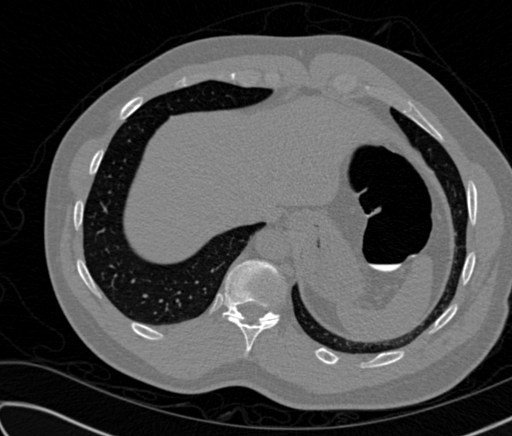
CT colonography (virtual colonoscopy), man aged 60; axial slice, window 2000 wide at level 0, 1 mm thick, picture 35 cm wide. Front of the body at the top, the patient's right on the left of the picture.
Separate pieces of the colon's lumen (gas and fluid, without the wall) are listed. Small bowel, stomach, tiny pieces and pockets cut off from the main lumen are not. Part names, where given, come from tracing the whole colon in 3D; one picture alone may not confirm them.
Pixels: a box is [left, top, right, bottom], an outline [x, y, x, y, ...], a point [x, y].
The fluid lies against the posterior wall of the bowel, so the patient is supine (face up).
The slice lies about 16 cm above the top of the iliac crests. One piece of colon lumen.
1. Splenic flexure running into the transverse colon, on the patient's left: [349, 146, 431, 271]; 3.7 cm wide; under 5% fluid, contrast-tagged, about 990 HU, up to 7 mm deep, fluid at [369, 262, 400, 271].
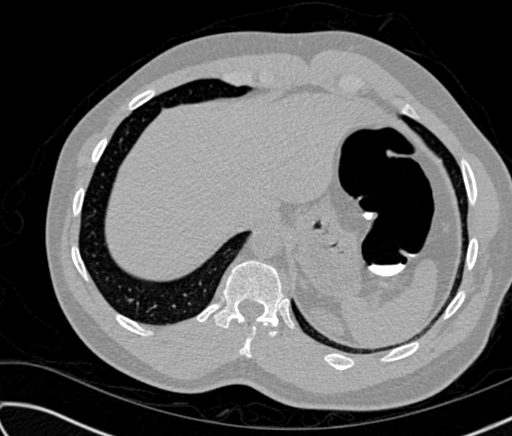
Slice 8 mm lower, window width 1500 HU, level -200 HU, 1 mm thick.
Colon lumen: one piece.
1. Splenic flexure running into the transverse colon, on the patient's left: outline [384, 128, 402, 135, 413, 149, 411, 153, 402, 153, 387, 148, 385, 155, 417, 163, 428, 181, 433, 203, 422, 246, 416, 252, 400, 247, 397, 251, 406, 261, 391, 275, 372, 271, 362, 253, 362, 244, 378, 212, 365, 210, 359, 202, 364, 196, 351, 195, 339, 176, 346, 139, 360, 130]; 4.1 cm wide; 5% of it is fluid, tagged bright, near 1050 HU, up to 10 mm deep, fluid at [369, 262, 404, 275].
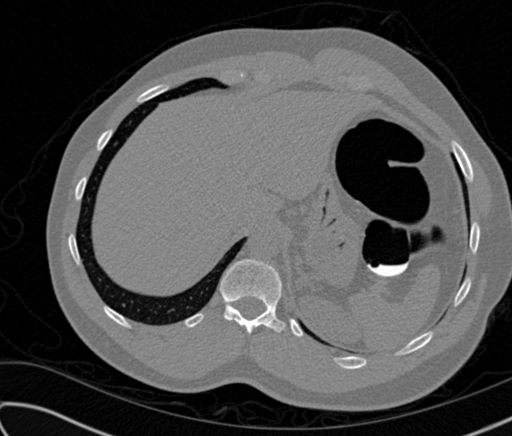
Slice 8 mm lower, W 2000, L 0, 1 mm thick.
2 separate pieces of colon lumen.
1. Splenic flexure running into the transverse colon, on the patient's left: [336, 119, 428, 222]; 3.6 cm wide; gas-filled, no fluid.
2. Descending colon running into the splenic flexure, on the patient's left: outline [374, 220, 385, 222, 392, 230, 404, 230, 407, 245, 410, 248, 411, 235, 419, 234, 422, 239, 419, 245, 421, 246, 408, 253, 406, 267, 398, 274, 380, 275, 367, 265, 363, 255, 363, 245, 366, 229]; 3.0 cm wide; fluid fills about 20%, tagged bright, near 1000 HU, up to 11 mm deep, fluid at [367, 261, 406, 276].